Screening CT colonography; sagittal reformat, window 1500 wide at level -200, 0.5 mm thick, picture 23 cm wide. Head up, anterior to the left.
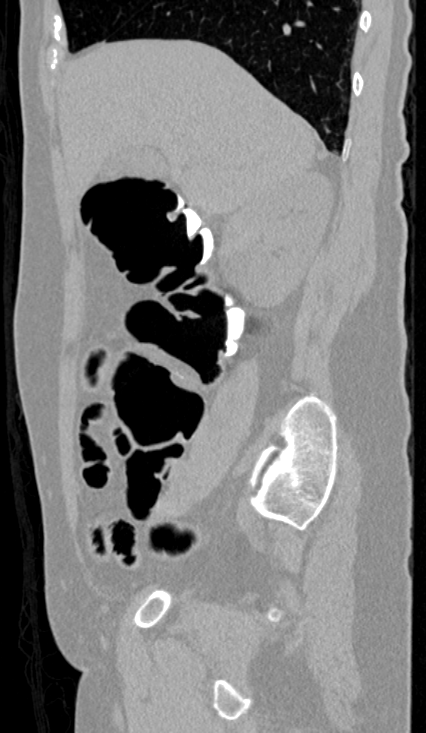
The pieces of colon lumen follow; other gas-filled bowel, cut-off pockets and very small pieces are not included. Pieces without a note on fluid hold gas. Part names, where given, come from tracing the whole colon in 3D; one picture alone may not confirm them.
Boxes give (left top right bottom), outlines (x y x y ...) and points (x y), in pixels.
Patient supine (face up): fluid settles along the posterior wall.
The plane lies 6 cm right of the midline. 3 separate pieces of colon lumen.
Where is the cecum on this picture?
(114 354 202 445), 3.4 cm wide; cecum near the ascending colon, outline (204 290 221 298 223 312 243 312 242 331 233 339 236 349 233 353 226 353 225 347 216 351 218 371 207 382 203 382 193 366 158 344 140 341 126 324 128 313 140 301 155 301 178 322 183 316 200 319 202 316 192 309 177 309 169 298 174 294 196 297), 2.5 cm wide, about 10% fluid, contrast-tagged, about 1120 HU, up to 11 mm deep, fluid at (224 310 243 353).
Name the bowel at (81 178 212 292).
Hepatic flexure running into the ascending colon, 4.5 cm wide, 10% of it is fluid, contrast-tagged, about 1300 HU, fluid at (175 193 212 264).